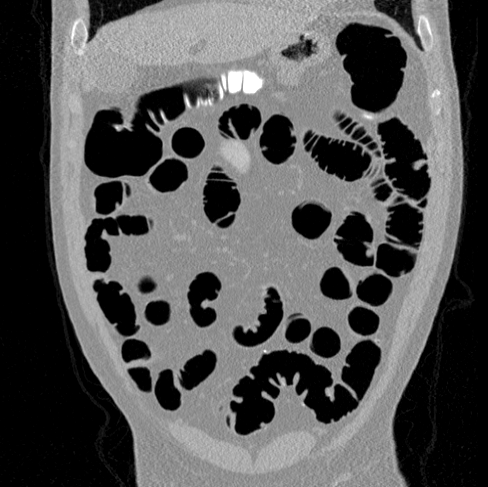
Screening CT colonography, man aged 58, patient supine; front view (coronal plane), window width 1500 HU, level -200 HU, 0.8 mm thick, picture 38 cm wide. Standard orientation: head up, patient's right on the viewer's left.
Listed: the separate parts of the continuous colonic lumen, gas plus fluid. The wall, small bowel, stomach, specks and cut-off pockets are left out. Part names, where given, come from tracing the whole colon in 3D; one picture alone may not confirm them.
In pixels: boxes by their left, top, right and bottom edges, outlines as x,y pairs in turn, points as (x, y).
6 separate pieces of colon lumen.
| Part | Side | Place | Width | Content |
| --- | --- | --- | --- | --- |
| transverse colon | on the patient's right | outline (228,70,255,72,262,84,255,92,226,92,212,102,189,104,184,100,183,111,156,124,158,130,146,124,146,129,161,141,161,155,143,174,107,176,87,166,86,139,98,112,118,112,121,123,110,125,116,132,132,132,141,97,166,88,181,86,183,90,197,86,213,74) | 3.6 cm | about 20% fluid, tagged (880 HU), fluid at (l=183, t=71, r=262, b=102) |
| upper cecum or lowest ascending colon | on the patient's right | (l=140, t=280, r=153, b=292) | 0.9 cm | filled with gas |
| cecum near the ascending colon | on the patient's right | (l=146, t=301, r=168, b=324) | 1.7 cm | gas only |
| sigmoid colon | near the midline | outline (278,351,305,355,324,367,331,379,324,395,333,402,339,385,356,406,335,421,320,421,304,401,308,389,296,390,300,372,287,384,276,371,278,384,271,377,267,381,277,395,260,391,272,403,270,421,237,432,231,402,240,404,243,397,234,388,245,377,254,380,251,368,263,355) | 2.2 cm | filled with gas |
| transverse colon near the left colic (splenic) flexure | on the patient's left | (l=336, t=24, r=406, b=112) | 4.2 cm | no fluid |
| junction of the sigmoid and descending colon | on the patient's left | outline (364,341,370,341,379,349,379,359,373,369,369,384,359,399,355,390,343,381,342,374,343,367,350,366,346,361,347,356,357,344) | 2.2 cm | gas-filled, no fluid |